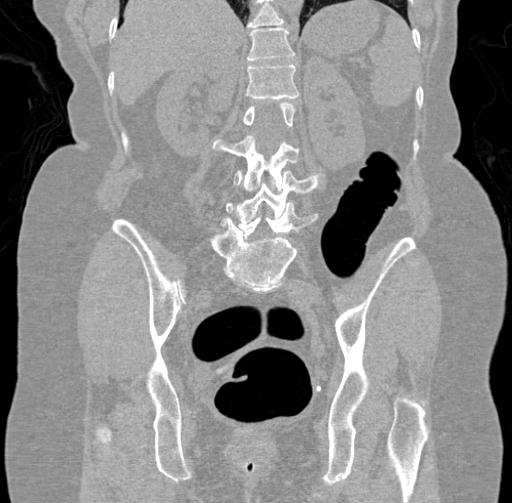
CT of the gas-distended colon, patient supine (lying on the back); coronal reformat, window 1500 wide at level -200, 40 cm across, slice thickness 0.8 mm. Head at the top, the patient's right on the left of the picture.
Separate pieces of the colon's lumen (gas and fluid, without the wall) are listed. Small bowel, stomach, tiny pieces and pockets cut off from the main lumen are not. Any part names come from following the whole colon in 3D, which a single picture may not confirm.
Boxes give (left top right bottom), outlines (x y x y ...) and points (x y), in pixels.
Colon lumen: 4 pieces.
Colon, on the patient's right, at (193 306 260 361): 3.2 cm wide, gas only. Rectum, across the midline, at (215 347 311 421): 4.9 cm wide, filled with gas. Colon, near the midline, at (268 307 303 339): 2.4 cm wide, gas only. Colon, on the patient's left, at outline (377 152 386 155 397 167 399 187 392 191 396 198 383 209 367 237 360 263 350 275 339 276 325 260 321 244 323 230 348 187 354 181 364 180 360 171): 3.4 cm wide, filled with gas.